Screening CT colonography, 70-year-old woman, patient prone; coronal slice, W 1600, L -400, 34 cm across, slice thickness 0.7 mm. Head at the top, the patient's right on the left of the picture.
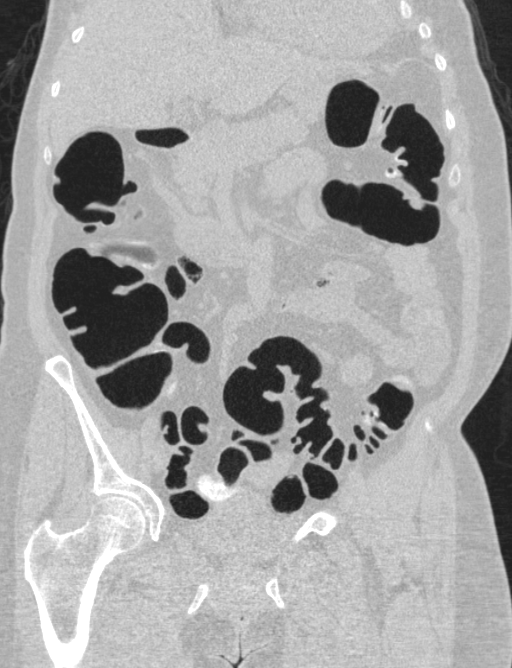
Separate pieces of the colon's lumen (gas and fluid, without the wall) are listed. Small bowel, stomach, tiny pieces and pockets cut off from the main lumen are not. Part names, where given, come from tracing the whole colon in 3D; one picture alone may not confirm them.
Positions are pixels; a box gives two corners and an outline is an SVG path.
10 separate pieces of colon lumen.
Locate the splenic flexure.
On the patient's left, x1=326 y1=81 x2=377 y2=146, 3.1 cm wide, gas-filled, no fluid; splenic flexure running into the transverse colon, on the patient's left, outline M405 104H411L413 111L428 122L442 147L443 159L438 175L429 179L436 189L434 200L423 197L399 169L409 164L407 159L399 157L406 151V147L399 145L390 151L382 143L397 108Z, 2.4 cm wide, gas only.
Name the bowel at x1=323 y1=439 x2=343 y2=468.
Sigmoid colon, 1.0 cm wide, gas only.
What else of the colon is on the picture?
Ascending colon, on the patient's right, outline M79 248L91 257H104L119 268L131 267L142 275L132 283L117 284L112 294L123 297L149 284L158 288L166 303L165 322L148 343L96 367L86 362L72 338L88 327L82 324L68 328L64 321L77 307L72 305L61 312L53 298L57 263Z, 4.0 cm wide, filled with gas.
Transverse colon running into the right colic (hepatic) flexure, on the patient's right, outline M90 133L107 134L117 142L122 163L121 184L135 185L133 191L125 192L112 204L91 201L84 206V210L113 214L109 223L100 219H78L57 200L54 192V186L61 183L56 173L58 164L75 141Z, 4.1 cm wide, gas only.
Ascending colon, on the patient's right, outline M124 242H142L144 244V248L149 253L156 255L158 261L156 265L143 266L135 260L123 258L122 256H112L111 254L98 251L96 248L89 245V243L115 244Z, 1.2 cm wide, both gas and fluid.
Cecum, on the patient's right, outline M161 352L169 357L170 369L163 377L158 393L147 404L119 406L103 393L97 378L111 374L137 358Z, 3.0 cm wide, no fluid.
Sigmoid colon, near the midline, outline M278 337L294 339L318 362L319 372L310 387L325 394L318 406L328 414L325 424L331 436L315 456L310 451V439L300 450H294L303 442L297 433L314 419L309 415L299 421L298 411L315 396L301 398L296 387L302 375L294 373L290 364L274 365L283 377L281 391L268 388L261 393L263 399L279 403L282 417L277 430H252L232 417L225 406L224 389L233 373L239 368L255 370L257 365L249 360L252 352L268 339Z, 2.5 cm wide, gas-filled, no fluid.
Transverse colon, on the patient's left, outline M334 180L359 191L366 184L391 186L414 210L434 206L438 218L435 234L426 241L406 245L370 234L361 224L331 216L323 201V191Z, 3.3 cm wide, no fluid.
Junction of the sigmoid and descending colon, on the patient's left, outline M384 383H388L400 392L408 393L411 396L412 404L405 417L401 420L402 424L396 429H393L379 418L381 415L380 408L370 399V396L375 394Z, 2.0 cm wide, gas only.